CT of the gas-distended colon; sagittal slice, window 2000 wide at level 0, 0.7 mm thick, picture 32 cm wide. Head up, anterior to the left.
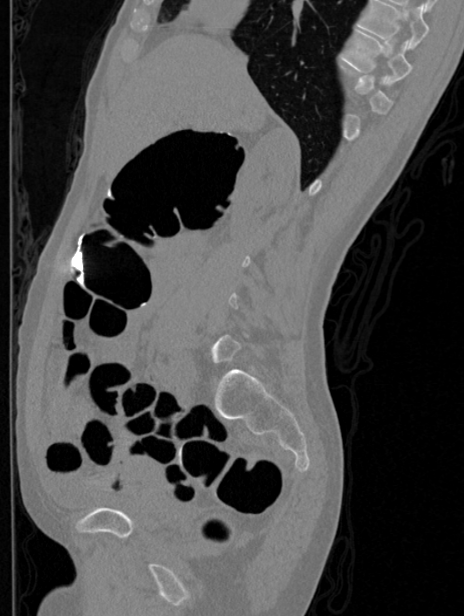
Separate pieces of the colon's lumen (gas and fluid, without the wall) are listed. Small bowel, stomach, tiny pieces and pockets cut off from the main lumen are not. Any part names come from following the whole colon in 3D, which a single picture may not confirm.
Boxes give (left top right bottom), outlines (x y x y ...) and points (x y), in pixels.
The fluid lies against the front wall of the bowel, so the patient is prone (face down).
The plane lies 3 cm right of the midline. Colon lumen: 5 pieces.
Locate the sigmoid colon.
(183 442 227 485), 2.2 cm wide, gas-filled; some tagged residue lies along the wall; sigmoid colon near the rectum, (217 458 281 513), 2.8 cm wide, no fluid.
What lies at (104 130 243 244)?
Transverse colon running into the right colic (hepatic) flexure, 5.4 cm wide, gas-filled; some tagged residue lies along the wall.
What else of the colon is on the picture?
Transverse colon, outline (101 230 112 237 101 245 113 248 123 242 141 259 149 273 149 296 136 307 126 308 92 291 81 285 70 271 81 235), 3.6 cm wide, 15% of it is fluid, tagged bright, near 1270 HU, fluid at (70 234 91 285).
Rectum, (204 521 226 539), 1.1 cm wide, gas-filled, no fluid.